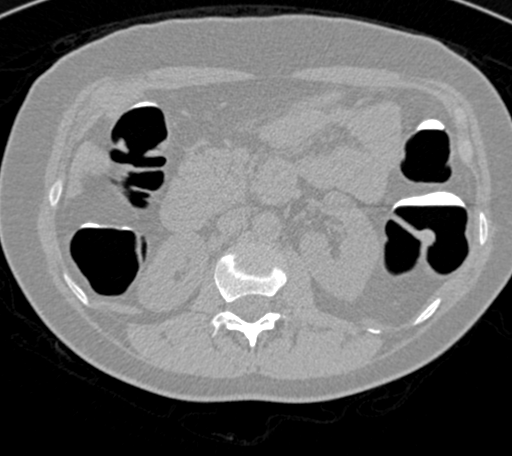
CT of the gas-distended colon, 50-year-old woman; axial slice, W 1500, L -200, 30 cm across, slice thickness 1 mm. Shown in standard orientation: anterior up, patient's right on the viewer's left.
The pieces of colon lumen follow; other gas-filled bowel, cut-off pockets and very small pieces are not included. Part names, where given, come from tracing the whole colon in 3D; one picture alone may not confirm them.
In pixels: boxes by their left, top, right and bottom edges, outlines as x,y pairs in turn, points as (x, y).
Position: prone, as the fluid layers on the anterior side.
Height: about 9 cm above the top of the iliac crests. The open lumen of the colon shows in 7 places.
1. Ascending colon near the right colic (hepatic) flexure, on the patient's right: (l=71, t=223, r=137, b=294); 3.3 cm wide; a little fluid, tagged bright, near 790 HU, up to 4 mm deep, fluid at (l=83, t=223, r=104, b=228).
2. Transverse colon, on the patient's right: (l=111, t=102, r=166, b=166); 2.5 cm wide; 5% of it is fluid, contrast-tagged, about 730 HU, up to 4 mm deep, fluid at (l=134, t=102, r=155, b=108).
3. Transverse colon running into the right colic (hepatic) flexure, on the patient's right: (l=125, t=171, r=162, b=189); 1.0 cm wide; filled with gas.
4. Right colic (hepatic) flexure, on the patient's right: (l=129, t=191, r=148, b=206); 0.8 cm wide; filled with gas.
5. Descending colon, on the patient's left: (l=385, t=220, r=419, b=273); 1.9 cm wide; no fluid.
6. Descending colon, on the patient's left: outline (436,192,457,197,466,215,463,235,467,252,459,265,444,273,436,270,428,261,428,250,436,241,434,230,429,227,418,229,395,211,398,208,396,204,403,199); 2.3 cm wide; about 20% fluid, tagged (1020 HU), up to 9 mm deep, fluid at (l=396, t=192, r=462, b=207).
7. Transverse colon near the splenic flexure, on the patient's left: (l=401, t=120, r=450, b=181); 2.4 cm wide; 10% of it is fluid, tagged (1340 HU), up to 6 mm deep, fluid at (l=418, t=120, r=443, b=130).